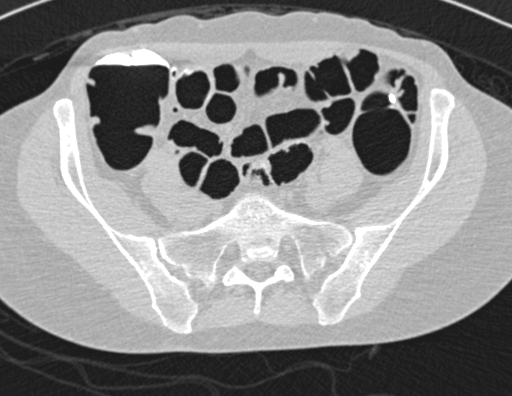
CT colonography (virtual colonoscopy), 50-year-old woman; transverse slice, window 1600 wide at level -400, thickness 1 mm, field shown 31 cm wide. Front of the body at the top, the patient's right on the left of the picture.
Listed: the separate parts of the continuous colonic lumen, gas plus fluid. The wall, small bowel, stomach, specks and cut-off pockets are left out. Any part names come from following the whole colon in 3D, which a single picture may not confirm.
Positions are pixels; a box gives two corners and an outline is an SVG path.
Position: prone (lying on the front), as the fluid layers on the anterior side.
Level: about 4 cm below the iliac crests. The open lumen of the colon shows in 2 places.
Cecum, on the patient's right, at x1=87 y1=50 x2=168 y2=169: 3.9 cm wide, 15% of it is fluid, contrast-tagged, about 1710 HU, up to 11 mm deep, fluid at x1=95 y1=50 x2=168 y2=68. Junction of the sigmoid and descending colon, on the patient's left, at x1=353 y1=93 x2=409 y2=173: 3.4 cm wide, gas only.